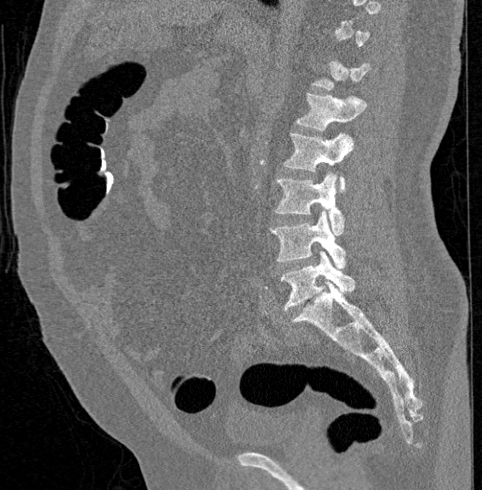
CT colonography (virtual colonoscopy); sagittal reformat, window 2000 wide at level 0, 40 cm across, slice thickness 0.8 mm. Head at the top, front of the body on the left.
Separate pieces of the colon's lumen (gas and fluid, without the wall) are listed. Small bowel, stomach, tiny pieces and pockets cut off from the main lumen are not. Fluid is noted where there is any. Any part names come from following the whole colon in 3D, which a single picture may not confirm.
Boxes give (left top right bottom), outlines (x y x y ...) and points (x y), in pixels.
The fluid lies against the posterior wall of the bowel, so the patient is supine (face up).
The plane lies 2 cm left of the midline. The open lumen of the colon shows in 4 places.
Transverse colon at outline (126 62 143 67 143 80 133 94 121 96 121 104 110 116 93 109 108 121 107 127 99 134 99 144 85 142 103 150 105 170 112 175 110 189 86 218 71 218 58 200 59 188 64 190 71 180 56 181 55 175 64 170 56 169 51 158 54 146 63 144 56 138 58 130 62 124 71 123 65 116 67 106 73 97 81 95 79 90 85 83): 3.4 cm wide, 5% of it is fluid, tagged bright, near 1310 HU, fluid at (98 150 112 190). Sigmoid colon at (175 378 215 412): 2.6 cm wide. Rectum near the sigmoid colon at (240 363 374 407): 3.5 cm wide. Rectum at (328 413 380 452): 2.3 cm wide.